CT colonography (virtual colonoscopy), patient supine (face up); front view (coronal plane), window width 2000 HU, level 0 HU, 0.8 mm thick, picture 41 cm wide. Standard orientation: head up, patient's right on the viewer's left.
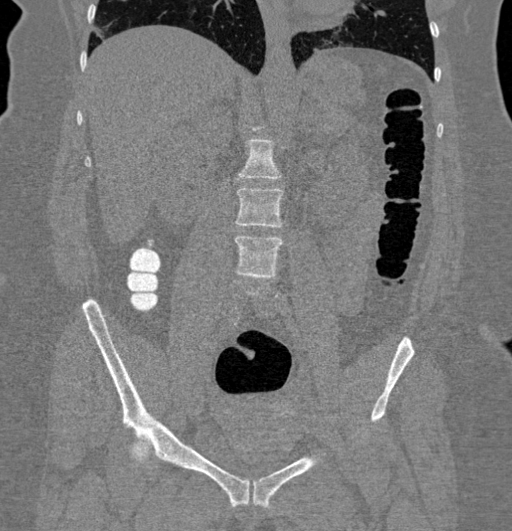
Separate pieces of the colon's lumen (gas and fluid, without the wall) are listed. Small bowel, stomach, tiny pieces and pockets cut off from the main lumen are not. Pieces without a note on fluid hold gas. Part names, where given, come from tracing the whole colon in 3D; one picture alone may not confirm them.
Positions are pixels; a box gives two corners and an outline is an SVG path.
4 separate pieces of colon lumen.
Loop of colon, on the patient's right, at x1=125 y1=239 x2=160 y2=309: 2.2 cm wide, filled with fluid, tagged bright, near 900 HU. Loop of colon, near the midline, at x1=216 y1=331 x2=290 y2=393: 3.1 cm wide. Loop of colon, on the patient's left, at x1=377 y1=202 x2=420 y2=277: 2.6 cm wide. Loop of colon, on the patient's left, at x1=383 y1=89 x2=423 y2=199: 2.5 cm wide, a trace of fluid.